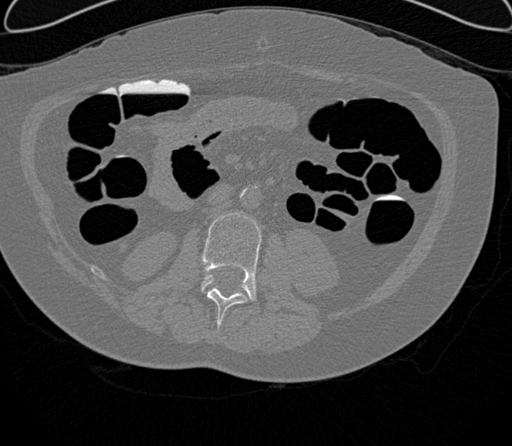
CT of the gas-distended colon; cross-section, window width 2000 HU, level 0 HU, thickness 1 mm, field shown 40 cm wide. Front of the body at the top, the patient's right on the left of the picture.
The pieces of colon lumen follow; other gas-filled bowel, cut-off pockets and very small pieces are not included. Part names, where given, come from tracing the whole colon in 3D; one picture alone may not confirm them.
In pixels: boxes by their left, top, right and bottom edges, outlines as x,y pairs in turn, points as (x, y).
Patient prone: fluid settles along the anterior wall.
The slice lies about 6 cm above the iliac crests. The open lumen of the colon shows in 6 places.
1. Colon, on the patient's right: (l=67, t=148, r=100, b=179); 2.0 cm wide; filled with gas.
2. Colon, on the patient's right: outline (163,79,187,86,184,104,150,115,137,112,126,118,122,97,118,96,119,121,107,123,114,130,110,144,98,148,71,136,70,115,86,99,125,83); 3.0 cm wide; 25% of it is fluid, contrast-tagged, about 750 HU, up to 16 mm deep, fluid at (l=99, t=79, r=188, b=98).
3. Colon, on the patient's right: outline (120,158,135,160,145,173,144,188,137,195,111,197,107,194,106,185,101,179,99,180,101,197,98,199,88,200,76,190,75,184,91,179,113,159); 3.1 cm wide; no fluid.
4. Colon, on the patient's right: (l=80, t=204, r=136, b=243); 2.8 cm wide; gas-filled, no fluid.
5. Colon, on the patient's left: outline (362,99,395,103,413,115,440,158,439,173,430,188,416,191,408,179,397,174,393,163,400,157,398,153,369,151,364,148,364,139,358,147,337,148,330,144,328,132,324,140,311,133,310,120,319,110,338,102,345,107,349,101); 4.0 cm wide; gas-filled, no fluid.
6. Colon, on the patient's left: (l=366, t=195, r=413, b=243); 3.3 cm wide; about 5% fluid, tagged bright, near 940 HU, up to 5 mm deep, fluid at (l=376, t=195, r=402, b=201).